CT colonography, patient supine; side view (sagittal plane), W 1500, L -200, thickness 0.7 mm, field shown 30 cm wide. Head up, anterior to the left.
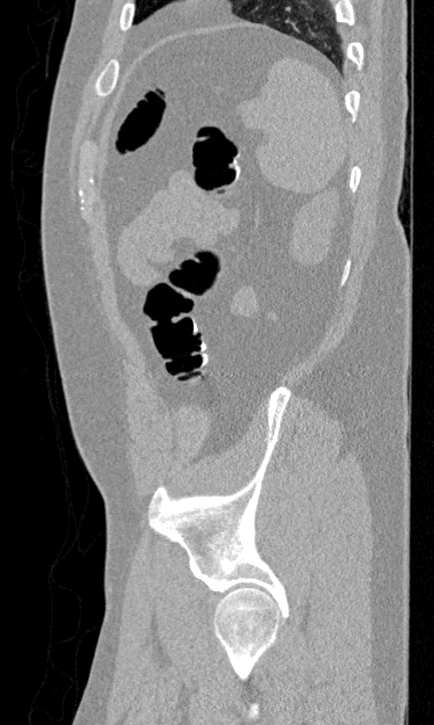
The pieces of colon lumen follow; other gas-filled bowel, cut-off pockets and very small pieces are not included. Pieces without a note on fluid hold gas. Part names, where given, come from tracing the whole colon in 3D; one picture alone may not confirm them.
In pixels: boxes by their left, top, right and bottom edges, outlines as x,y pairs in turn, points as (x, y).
The plane lies 11 cm left of the midline. 4 separate pieces of colon lumen.
1. Splenic flexure running into the transverse colon: outline (150,92,156,94,164,102,157,127,144,143,133,150,119,151,116,143,119,139,121,126,129,114,138,107,140,101,148,101,145,96); 2.1 cm wide.
2. Descending colon: outline (161,283,191,300,191,309,173,315,170,321,176,324,184,318,191,320,191,334,195,336,199,333,197,339,203,341,205,348,192,350,189,355,206,355,203,366,175,374,168,371,166,363,174,360,159,352,151,330,158,325,158,320,152,319,144,311,148,292); 2.4 cm wide; 5% of it is fluid, contrast-tagged, about 640 HU, up to 6 mm deep, fluid at (l=199, t=340, r=205, b=350) and (l=200, t=354, r=207, b=366).
3. Descending colon: outline (203,252,210,253,217,261,218,269,210,286,201,294,200,292,196,294,195,292,176,286,170,280,170,274,174,270,180,270,182,263,185,261,191,260,200,263,201,261,196,255); 2.1 cm wide.
4. Descending colon: (l=193, t=128, r=236, b=189); 2.4 cm wide; gas, with bright residue at its wall.